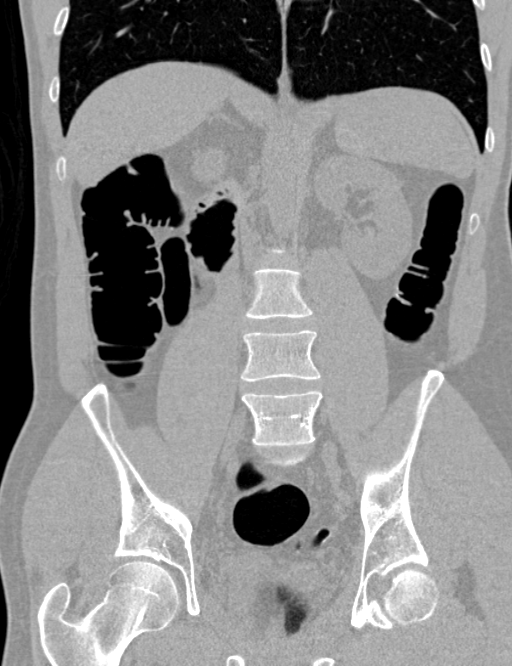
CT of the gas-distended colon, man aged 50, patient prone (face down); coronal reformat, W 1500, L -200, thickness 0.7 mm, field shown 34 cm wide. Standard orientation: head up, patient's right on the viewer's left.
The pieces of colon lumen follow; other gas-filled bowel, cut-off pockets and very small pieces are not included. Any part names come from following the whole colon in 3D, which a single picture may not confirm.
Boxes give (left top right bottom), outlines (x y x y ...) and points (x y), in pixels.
Colon lumen: 5 pieces.
1. Right colic (hepatic) flexure running into the ascending colon, on the patient's right: outline (146 154 161 159 182 216 177 225 169 224 170 217 152 225 145 212 137 221 128 208 122 211 127 227 144 227 153 239 145 247 155 249 157 266 143 272 158 272 161 287 146 305 156 305 161 325 140 358 102 359 98 346 120 345 101 341 95 330 92 293 104 289 90 280 104 272 89 270 99 253 87 255 81 203 86 190 121 167 138 175 131 162); 3.7 cm wide; gas-filled, no fluid.
2. Ascending colon, on the patient's right: (107 362 141 376); 0.9 cm wide; filled with gas.
3. Sigmoid colon near the rectum, near the midline: (234 485 308 545); 3.4 cm wide; no fluid.
4. Sigmoid colon, near the midline: outline (245 465 246 467 249 467 254 473 261 476 258 483 251 485 248 488 240 486 238 484 237 479 241 469); 1.1 cm wide; gas-filled, no fluid.
5. Descending colon near the splenic flexure, on the patient's left: outline (446 185 458 188 462 206 454 249 448 255 450 262 441 281 441 296 433 306 424 307 424 313 432 317 426 330 415 339 403 339 386 328 387 307 392 298 403 305 413 304 400 296 404 293 399 284 405 273 429 277 409 267 429 270 426 265 414 263 413 256 422 248 431 198 438 188); 2.2 cm wide; gas-filled, no fluid.